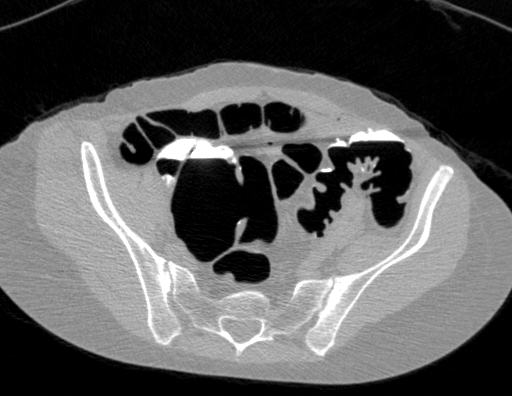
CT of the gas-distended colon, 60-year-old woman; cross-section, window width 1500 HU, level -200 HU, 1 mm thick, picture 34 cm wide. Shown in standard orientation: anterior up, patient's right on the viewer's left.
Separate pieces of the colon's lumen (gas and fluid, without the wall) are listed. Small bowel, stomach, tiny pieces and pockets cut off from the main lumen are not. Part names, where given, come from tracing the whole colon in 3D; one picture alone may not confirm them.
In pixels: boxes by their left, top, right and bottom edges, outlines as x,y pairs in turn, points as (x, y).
Patient prone (lying on the front): fluid settles along the front wall.
Level: about 6 cm below the iliac crests. 3 separate pieces of colon lumen.
1. Loop of colon, on the patient's right: outline (186,139,230,149,234,160,229,165,234,166,233,174,240,186,244,184,241,157,251,157,263,165,276,216,275,234,270,241,259,237,240,240,248,216,235,223,231,245,210,260,197,258,178,236,172,200,180,172,176,169,172,174,162,173,157,162,165,147); 4.7 cm wide; 15% of it is fluid, contrast-tagged, about 1300 HU, up to 23 mm deep, fluid at (l=159, t=139, r=234, b=172).
2. Loop of colon, near the midline: (l=214, t=251, r=268, b=281); 1.8 cm wide; filled with gas.
3. Loop of colon, on the patient's left: outline (359,131,387,131,403,141,410,179,395,196,403,204,401,215,391,225,380,224,371,194,382,189,371,181,362,187,382,173,374,171,380,157,368,154,362,161,355,156,345,163,351,184,339,182,340,206,327,211,331,220,322,219,319,236,306,229,298,213,315,209,314,188,327,191,316,176,336,168,331,144); 2.0 cm wide; 15% of it is fluid, tagged (970 HU), up to 12 mm deep, fluid at (l=331, t=131, r=403, b=148).
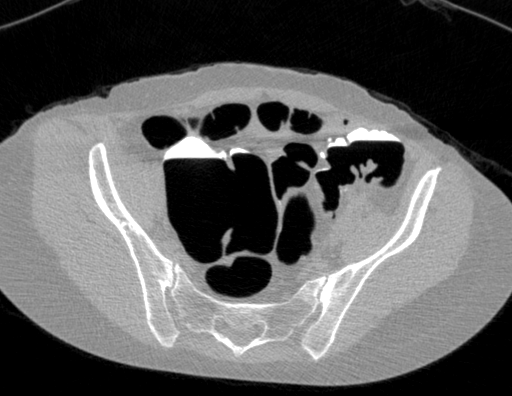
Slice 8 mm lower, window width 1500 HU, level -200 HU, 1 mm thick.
The open lumen of the colon shows in 4 places.
1. Loop of colon, on the patient's right: (l=164, t=136, r=276, b=262); 5.0 cm wide; fluid fills about 10%, tagged (900 HU), up to 19 mm deep, fluid at (l=165, t=136, r=225, b=164) and (l=230, t=148, r=250, b=156).
2. Loop of colon, near the midline: (l=206, t=257, r=270, b=296); 2.4 cm wide; no fluid.
3. Loop of colon, near the midline: (l=277, t=197, r=312, b=262); 2.0 cm wide; gas-filled, no fluid.
4. Loop of colon, on the patient's left: outline (359,128,383,131,400,140,403,151,399,173,391,184,385,185,382,175,373,175,366,180,379,165,372,158,367,158,365,164,360,162,358,168,351,164,348,169,354,176,353,180,337,185,337,204,333,209,326,209,326,196,316,174,332,167,327,159,330,141,345,138); 2.1 cm wide; 20% of it is fluid, tagged (960 HU), fluid at (l=328, t=128, r=400, b=149).
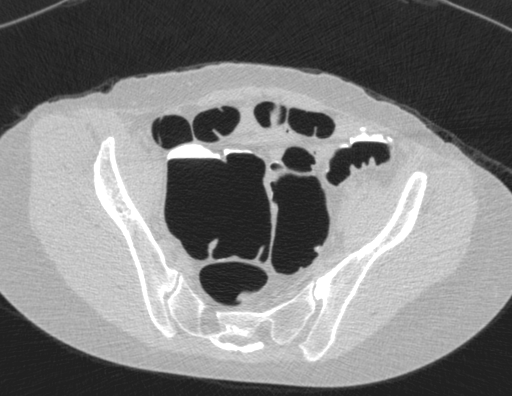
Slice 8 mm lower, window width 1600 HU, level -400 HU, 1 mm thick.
Colon lumen: 4 pieces.
1. Loop of colon, on the patient's right: (l=165, t=144, r=270, b=260); 5.3 cm wide; fluid fills about 5%, tagged (780 HU), up to 11 mm deep, fluid at (l=168, t=144, r=222, b=160) and (l=225, t=149, r=247, b=156).
2. Loop of colon, near the midline: (l=200, t=263, r=266, b=304); 2.4 cm wide; filled with gas.
3. Loop of colon, near the midline: (l=271, t=175, r=328, b=273); 3.3 cm wide; gas-filled, no fluid.
4. Loop of colon, on the patient's left: outline (361,134,368,136,381,135,389,138,390,142,385,144,388,157,377,163,375,157,371,155,367,162,362,161,358,167,350,163,348,174,334,184,327,176,331,170,331,162,340,150,338,147,350,138); 1.8 cm wide; 25% of it is fluid, tagged (650 HU), fluid at (l=338, t=134, r=390, b=149).